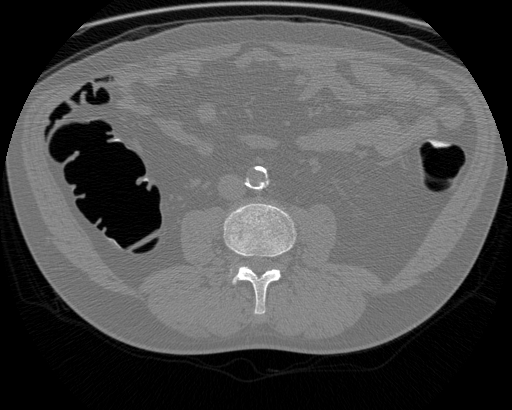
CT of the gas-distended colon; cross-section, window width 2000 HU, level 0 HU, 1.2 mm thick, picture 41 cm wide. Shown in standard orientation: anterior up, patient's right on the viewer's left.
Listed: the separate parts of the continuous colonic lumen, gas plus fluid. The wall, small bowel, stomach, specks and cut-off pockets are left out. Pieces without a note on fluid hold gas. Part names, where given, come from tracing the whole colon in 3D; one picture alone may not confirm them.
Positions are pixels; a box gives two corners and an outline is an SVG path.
Patient prone: fluid settles along the front wall.
Height: about 5 cm above the top of the iliac crests. Colon lumen: 4 pieces.
1. Ascending colon near the cecum, on the patient's right: outline M94 121L111 128L104 132L112 136L105 140L107 143H121L140 159L144 173L134 183L139 186L146 182L145 189L149 192L154 186L159 195V226L125 247L105 233V225L101 229L97 226L102 221L100 216L92 222L76 203L86 193H74L77 184L68 182L64 169L80 151L75 149L62 161L50 152L57 130Z; 4.7 cm wide; gas, with bright residue at its wall.
2. Ascending colon, on the patient's right: x1=134 y1=239 x2=156 y2=252; 0.5 cm wide.
3. Descending colon, on the patient's left: x1=421 y1=140 x2=463 y2=179; 2.9 cm wide; about 10% fluid, contrast-tagged, about 580 HU, up to 7 mm deep, fluid at x1=429 y1=140 x2=450 y2=148.
4. Descending colon, on the patient's left: x1=427 y1=181 x2=444 y2=190; 0.6 cm wide.